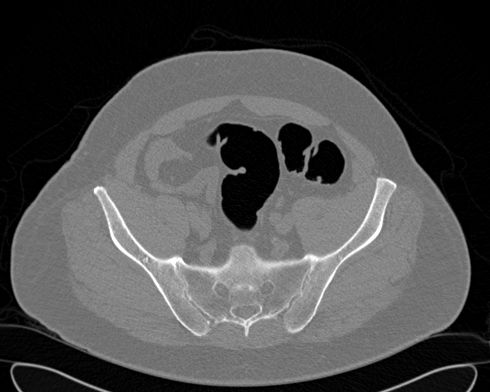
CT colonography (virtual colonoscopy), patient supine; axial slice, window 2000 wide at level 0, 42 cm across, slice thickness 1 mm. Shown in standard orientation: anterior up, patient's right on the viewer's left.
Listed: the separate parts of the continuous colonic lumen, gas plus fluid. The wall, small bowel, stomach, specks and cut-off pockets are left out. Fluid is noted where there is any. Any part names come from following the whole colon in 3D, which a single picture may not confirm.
Positions are pixels; a box gives two corners and an outline is an SVG path.
The slice lies about 7 cm below the top of the iliac crests. Colon lumen: 3 pieces.
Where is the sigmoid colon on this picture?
Sigmoid colon near the rectum, near the midline, outline M223 124L259 131L275 148L278 177L272 191L255 211V222L250 227L237 226L223 210V180L227 175L236 176L247 170L242 165L231 168L223 161L221 148L227 142V136L221 140L218 131L214 143L210 142V136Z, 3.5 cm wide; on the patient's left, outline M290 123L306 129L311 137L310 143L301 152L304 156L303 165L301 170L298 171L295 168L289 170L287 167L285 162L286 157L282 150V141L278 138L282 127Z, 2.3 cm wide; on the patient's left, x1=305 y1=140 x2=343 y2=183, 2.6 cm wide.